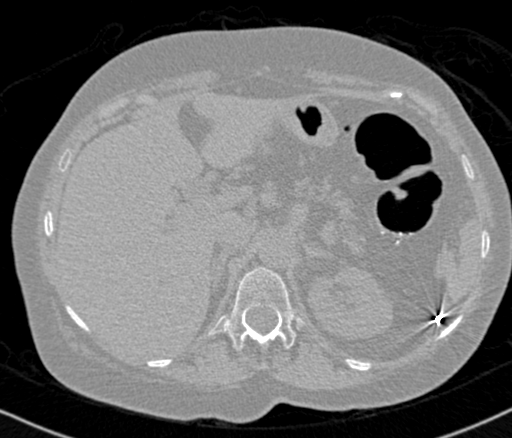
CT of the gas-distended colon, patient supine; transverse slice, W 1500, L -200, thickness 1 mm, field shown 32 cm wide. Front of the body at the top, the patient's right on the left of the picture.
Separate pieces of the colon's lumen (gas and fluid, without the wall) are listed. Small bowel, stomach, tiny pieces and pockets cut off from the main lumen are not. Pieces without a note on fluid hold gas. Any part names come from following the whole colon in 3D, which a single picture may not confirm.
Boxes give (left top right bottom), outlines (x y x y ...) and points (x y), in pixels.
Height: about 14 cm above the top of the iliac crests. 2 separate pieces of colon lumen.
1. Loop of colon, on the patient's left: (356 114 430 178); 3.4 cm wide.
2. Loop of colon, on the patient's left: outline (428 172 432 172 440 181 440 192 431 201 431 211 425 223 411 231 393 230 385 226 378 214 380 198 390 192 396 201 404 200 409 193 400 186); 2.0 cm wide.